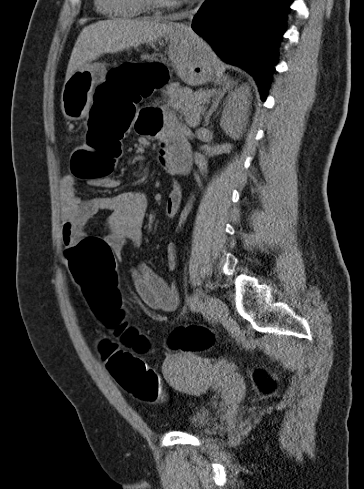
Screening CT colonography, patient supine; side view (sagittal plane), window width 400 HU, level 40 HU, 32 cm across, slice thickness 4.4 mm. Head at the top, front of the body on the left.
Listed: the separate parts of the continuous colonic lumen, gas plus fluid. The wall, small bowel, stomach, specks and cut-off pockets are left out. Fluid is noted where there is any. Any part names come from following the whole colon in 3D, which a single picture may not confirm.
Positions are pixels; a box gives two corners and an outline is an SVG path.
The plane lies 3 cm left of the midline. Colon lumen: 8 pieces.
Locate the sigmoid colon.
Outline M85 239L101 240L107 245L112 256L114 266L110 272L115 275L113 289L117 291L119 300L113 313H121L120 319L113 324L106 322L108 317L103 318L96 313L86 296L85 284L76 278L70 267L67 251Z, 3.7 cm wide; x1=104 y1=346 x2=114 y2=355, 0.5 cm wide; outline M117 352L120 355L126 353L133 359L142 362L144 372L146 373L150 370L155 375L156 392L154 398L138 395L117 380L107 366L110 359Z, 2.5 cm wide, gas-filled; some tagged residue lies along the wall; x1=124 y1=331 x2=134 y2=342, 0.8 cm wide; x1=136 y1=340 x2=145 y2=349, 0.7 cm wide; x1=172 y1=327 x2=211 y2=349, 1.8 cm wide.
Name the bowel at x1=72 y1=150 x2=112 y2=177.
Transverse colon, 2.2 cm wide.
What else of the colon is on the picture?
Transverse colon, outline M138 64L162 65L168 75L149 94L142 95L138 91L140 98L130 101L133 115L122 136L116 139L119 154L114 155L89 143L91 110L97 89L107 81L113 70Z, 3.5 cm wide.